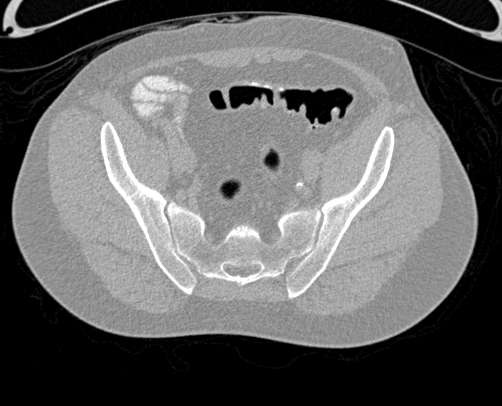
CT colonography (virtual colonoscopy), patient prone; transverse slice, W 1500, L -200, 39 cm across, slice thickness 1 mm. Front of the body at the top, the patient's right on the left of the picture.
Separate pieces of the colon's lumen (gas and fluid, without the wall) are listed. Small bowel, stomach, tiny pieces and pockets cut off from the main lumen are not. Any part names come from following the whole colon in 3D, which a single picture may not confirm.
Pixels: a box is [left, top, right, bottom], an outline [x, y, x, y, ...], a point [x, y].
Level: about 8 cm below the top of the iliac crests. The open lumen of the colon shows in 5 places.
1. Sigmoid colon, near the midline: [210, 91, 225, 108]; 0.9 cm wide; filled with gas.
2. Rectosigmoid region, near the midline: [223, 183, 236, 195]; 0.8 cm wide; filled with gas.
3. Sigmoid colon, near the midline: outline [233, 87, 255, 87, 268, 89, 272, 93, 272, 103, 269, 102, 267, 95, 264, 92, 262, 92, 259, 98, 255, 96, 250, 103, 242, 102, 236, 107, 233, 107, 231, 105, 229, 91]; 1.4 cm wide; gas-filled; some tagged residue lies along the wall.
4. Sigmoid colon, near the midline: [266, 153, 276, 164]; 0.7 cm wide; gas-filled, no fluid.
5. Sigmoid colon, on the patient's left: outline [320, 89, 323, 92, 340, 89, 350, 95, 351, 100, 345, 106, 341, 116, 340, 107, 335, 105, 329, 111, 329, 120, 324, 123, 319, 122, 316, 116, 313, 118, 313, 122, 311, 122, 306, 115, 307, 106, 304, 102, 298, 106, 298, 110, 288, 108, 286, 98, 281, 96, 286, 90, 314, 93]; 2.0 cm wide; gas, with bright residue at its wall.
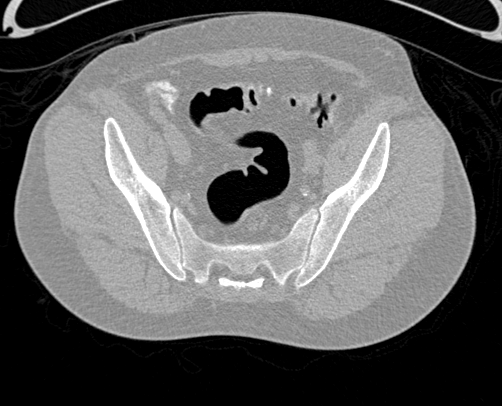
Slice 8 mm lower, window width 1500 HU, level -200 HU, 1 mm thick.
2 separate pieces of colon lumen.
1. Sigmoid colon, on the patient's right: outline [234, 87, 241, 90, 241, 109, 231, 106, 227, 110, 207, 112, 198, 124, 195, 122, 192, 118, 190, 106, 192, 100, 198, 93, 203, 93, 209, 97, 213, 89, 226, 91]; 1.7 cm wide; gas only.
2. Sigmoid colon near the rectum, across the midline: outline [254, 132, 270, 133, 283, 143, 288, 164, 287, 183, 278, 194, 244, 208, 235, 220, 222, 221, 208, 201, 207, 193, 213, 181, 232, 171, 241, 171, 246, 177, 249, 166, 264, 175, 268, 173, 254, 160, 263, 148, 239, 143, 244, 136]; 3.2 cm wide; gas-filled, no fluid.
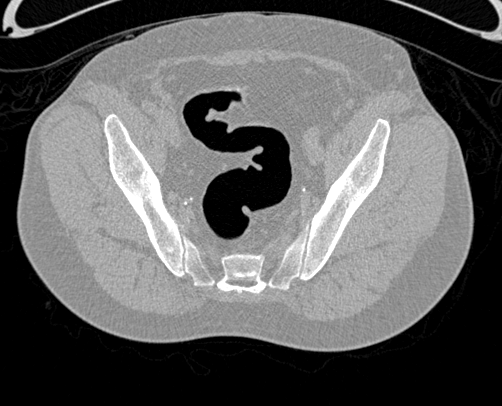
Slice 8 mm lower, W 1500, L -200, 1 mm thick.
Colon lumen: one piece.
1. Sigmoid colon near the rectum, across the midline: outline [214, 92, 234, 92, 240, 97, 231, 99, 223, 110, 210, 107, 204, 116, 206, 122, 226, 124, 227, 134, 242, 127, 271, 128, 288, 145, 290, 180, 285, 195, 278, 202, 253, 210, 243, 204, 240, 210, 248, 218, 247, 225, 239, 235, 230, 238, 216, 233, 207, 221, 203, 201, 208, 186, 231, 170, 245, 171, 251, 166, 261, 171, 262, 165, 253, 157, 262, 153, 264, 147, 257, 144, 244, 151, 222, 151, 193, 135, 184, 117, 185, 106, 196, 96]; 3.0 cm wide; filled with gas.